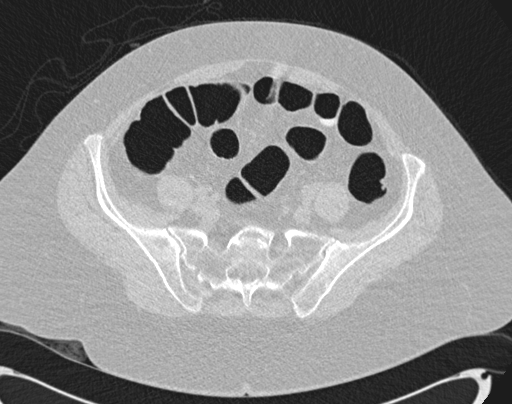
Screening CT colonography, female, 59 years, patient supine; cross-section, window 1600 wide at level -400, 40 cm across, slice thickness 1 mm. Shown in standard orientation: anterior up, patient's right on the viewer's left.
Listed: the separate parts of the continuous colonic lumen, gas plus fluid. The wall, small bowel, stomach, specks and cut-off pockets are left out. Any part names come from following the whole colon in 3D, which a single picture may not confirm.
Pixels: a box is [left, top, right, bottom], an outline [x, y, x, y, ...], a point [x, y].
Level: about 6 cm below the top of the iliac crests. 8 separate pieces of colon lumen.
Upper cecum or lowest ascending colon, on the patient's right, at outline [160, 96, 173, 115, 189, 129, 189, 135, 181, 144, 171, 148, 172, 154, 164, 166, 151, 173, 132, 163, 124, 138, 131, 124, 141, 119, 142, 109, 146, 104]: 3.7 cm wide, filled with gas. Cecum, on the patient's right, at outline [179, 87, 184, 88, 190, 102, 194, 117, 193, 124, 188, 122, 178, 112, 169, 101, 166, 95, 166, 93]: 1.4 cm wide, gas-filled, no fluid. Cecum, on the patient's right, at [189, 84, 239, 125]: 2.7 cm wide, no fluid. Sigmoid colon, near the midline, at outline [234, 178, 237, 178, 254, 198, 242, 202, 237, 202, 229, 198, 226, 194, 226, 188, 230, 181]: 1.4 cm wide, filled with gas. Sigmoid colon, near the midline, at outline [269, 146, 275, 146, 285, 154, 288, 166, 283, 176, 265, 195, 252, 186, 241, 172, 245, 166]: 2.6 cm wide, gas only. Sigmoid colon, on the patient's left, at [286, 127, 325, 158]: 2.3 cm wide, filled with gas. Sigmoid colon, on the patient's left, at [338, 102, 371, 145]: 2.3 cm wide, no fluid. Sigmoid-descending junction, on the patient's left, at [349, 153, 385, 202]: 2.4 cm wide, gas only.